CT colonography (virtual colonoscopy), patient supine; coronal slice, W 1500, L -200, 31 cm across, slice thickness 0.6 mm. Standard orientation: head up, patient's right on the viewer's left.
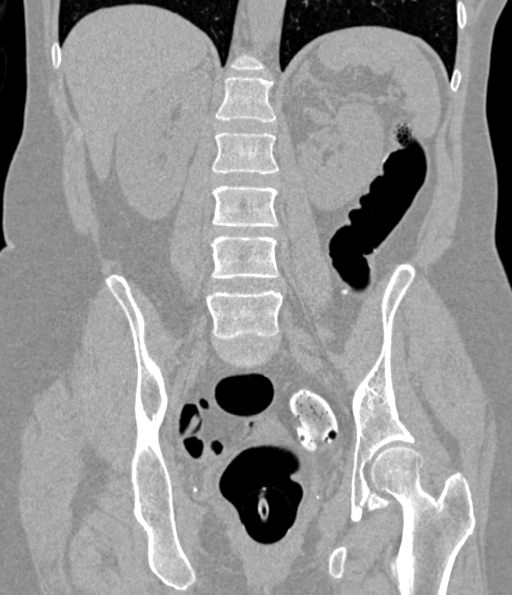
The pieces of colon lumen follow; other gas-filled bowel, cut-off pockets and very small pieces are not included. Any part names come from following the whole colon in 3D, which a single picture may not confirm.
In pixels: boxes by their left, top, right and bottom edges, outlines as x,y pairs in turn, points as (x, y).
4 separate pieces of colon lumen.
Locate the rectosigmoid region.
Near the midline, (l=216, t=374, r=272, b=415), 2.4 cm wide, filled with gas.
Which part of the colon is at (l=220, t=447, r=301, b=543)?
Rectum, 3.9 cm wide, gas only.
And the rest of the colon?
Sigmoid colon, on the patient's left, outline (299,390,311,391,323,399,335,419,337,429,333,432,332,440,320,443,316,450,306,450,300,442,299,435,304,426,290,406,291,398), 2.0 cm wide, fluid-filled, almost no gas, tagged (370 HU).
Descending colon near the sigmoid colon, on the patient's left, outline (404,134,409,143,416,142,423,152,423,180,396,224,370,252,362,253,368,279,364,287,355,288,333,264,331,239,342,227,352,224,350,211,362,208,360,198,370,192,370,185,378,176,384,175,384,164,392,152,407,146,407,142,403,145,405,142,399,141), 2.5 cm wide, gas-filled, no fluid.